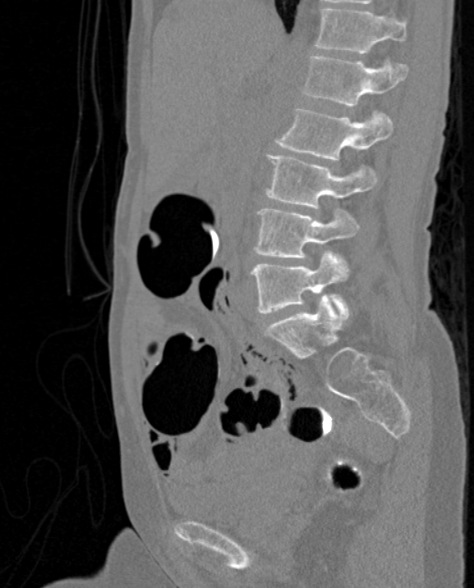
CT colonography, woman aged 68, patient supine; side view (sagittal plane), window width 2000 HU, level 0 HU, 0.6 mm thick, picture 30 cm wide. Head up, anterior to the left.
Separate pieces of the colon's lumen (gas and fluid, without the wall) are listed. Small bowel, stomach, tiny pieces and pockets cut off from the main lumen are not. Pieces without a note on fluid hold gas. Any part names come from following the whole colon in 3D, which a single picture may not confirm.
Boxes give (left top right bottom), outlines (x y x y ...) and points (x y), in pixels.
The plane lies 1 cm left of the midline. The open lumen of the colon shows in 5 places.
1. Transverse colon: (138 195 217 297); 3.2 cm wide; under 5% fluid, tagged (1300 HU), up to 6 mm deep, fluid at (208 229 217 260).
2. Cecum: (143 334 220 435); 4.1 cm wide; a trace of fluid.
3. Sigmoid colon: outline (235 389 241 389 244 393 249 392 254 401 259 399 260 392 264 389 277 396 279 408 267 426 262 427 262 424 257 422 254 429 249 431 241 420 237 420 233 424 237 435 225 431 221 416 229 410 225 401); 1.7 cm wide.
4. Sigmoid colon: (290 409 331 441); 1.9 cm wide; 15% of it is fluid, contrast-tagged, about 2570 HU, up to 7 mm deep, fluid at (320 415 331 435).
5. Upper rectum or lowest sigmoid colon: (334 468 357 487); 1.1 cm wide.